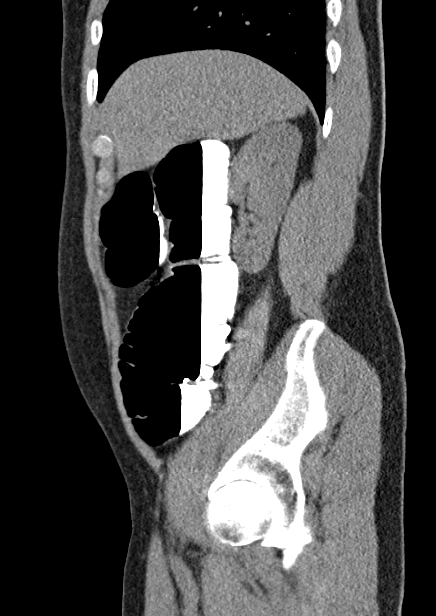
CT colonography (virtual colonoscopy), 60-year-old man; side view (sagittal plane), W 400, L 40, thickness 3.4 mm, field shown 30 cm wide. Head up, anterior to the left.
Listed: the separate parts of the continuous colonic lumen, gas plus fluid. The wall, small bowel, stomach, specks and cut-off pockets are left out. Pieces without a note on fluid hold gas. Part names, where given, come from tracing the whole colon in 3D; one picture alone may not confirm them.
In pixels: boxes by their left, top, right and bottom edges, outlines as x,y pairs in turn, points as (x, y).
The fluid lies against the back wall of the bowel, so the patient is supine (face up).
The plane lies 7 cm right of the midline. The open lumen of the colon shows in 3 places.
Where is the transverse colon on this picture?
(l=101, t=173, r=165, b=285), 3.8 cm wide, about 5% fluid, tagged (830 HU), up to 6 mm deep, fluid at (l=157, t=219, r=165, b=261).
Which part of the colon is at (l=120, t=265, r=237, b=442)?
Stretch from the ascending colon to the cecum, 6.2 cm wide, fluid fills about 30%, tagged bright, near 950 HU, up to 29 mm deep, fluid at (l=195, t=265, r=237, b=380) and (l=177, t=385, r=215, b=433).
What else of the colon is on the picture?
Right colic (hepatic) flexure running into the ascending colon, (l=154, t=142, r=230, b=260), 4.3 cm wide, fluid fills about 45%, tagged bright, near 940 HU, up to 22 mm deep, fluid at (l=199, t=142, r=230, b=257).